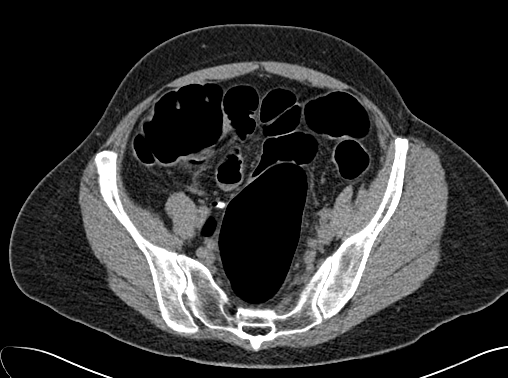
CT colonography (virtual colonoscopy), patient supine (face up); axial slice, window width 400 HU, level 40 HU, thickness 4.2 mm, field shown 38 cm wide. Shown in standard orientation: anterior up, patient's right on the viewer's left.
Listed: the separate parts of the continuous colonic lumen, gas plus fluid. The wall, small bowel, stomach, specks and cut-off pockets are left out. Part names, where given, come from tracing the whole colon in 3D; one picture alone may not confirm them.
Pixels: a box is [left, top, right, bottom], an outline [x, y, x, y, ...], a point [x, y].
Level: about 7 cm below the iliac crests. 5 separate pieces of colon lumen.
| Part | Side | Place | Width | Content |
| --- | --- | --- | --- | --- |
| upper cecum or lowest ascending colon | on the patient's right | [135, 137, 151, 161] | 0.8 cm | no fluid |
| cecum near the ascending colon | on the patient's right | [145, 85, 220, 161] | 3.4 cm | filled with gas |
| sigmoid colon near the rectum | near the midline | [220, 165, 305, 300] | 5.6 cm | gas only |
| sigmoid colon | on the patient's left | [307, 93, 366, 135] | 3.0 cm | no fluid |
| junction of the sigmoid and descending colon | on the patient's left | [336, 141, 367, 177] | 1.9 cm | no fluid |